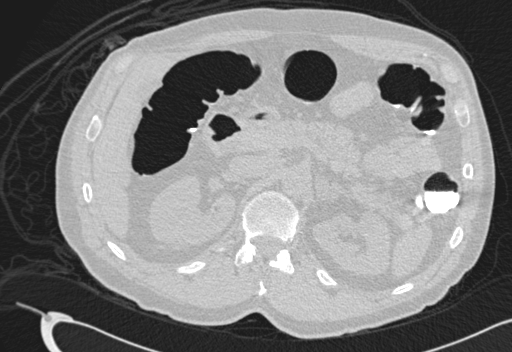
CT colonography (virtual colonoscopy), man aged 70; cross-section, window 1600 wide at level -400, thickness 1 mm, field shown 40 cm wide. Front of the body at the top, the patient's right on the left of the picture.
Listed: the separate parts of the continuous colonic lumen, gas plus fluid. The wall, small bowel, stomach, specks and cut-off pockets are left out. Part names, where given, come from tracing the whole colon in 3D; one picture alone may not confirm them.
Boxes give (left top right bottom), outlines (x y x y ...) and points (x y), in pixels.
Patient supine (face up): fluid settles along the back wall.
Height: about 9 cm above the iliac crests. The open lumen of the colon shows in 4 places.
1. Transverse colon running into the hepatic flexure, on the patient's right: outline (214 51 245 56 253 68 259 68 259 74 247 87 231 94 217 87 214 101 202 98 207 108 196 119 196 126 186 128 190 137 183 155 155 172 139 173 132 161 143 108 153 110 149 101 176 64); 4.0 cm wide; gas-filled; some tagged residue lies along the wall.
2. Transverse colon, on the patient's left: (285 51 336 100); 3.7 cm wide; filled with gas.
3. Transverse colon, on the patient's left: outline (394 64 411 65 413 70 420 68 428 75 430 82 443 89 443 94 433 96 438 101 443 100 442 105 435 107 442 114 442 120 435 128 420 129 412 121 423 111 421 95 418 95 409 106 400 102 392 103 382 97 378 81); 2.9 cm wide; gas, with bright residue at its wall.
4. Descending colon, on the patient's left: (425 173 457 212); 2.4 cm wide; fluid fills about 65%, tagged bright, near 2670 HU, up to 19 mm deep, fluid at (425 189 457 212).